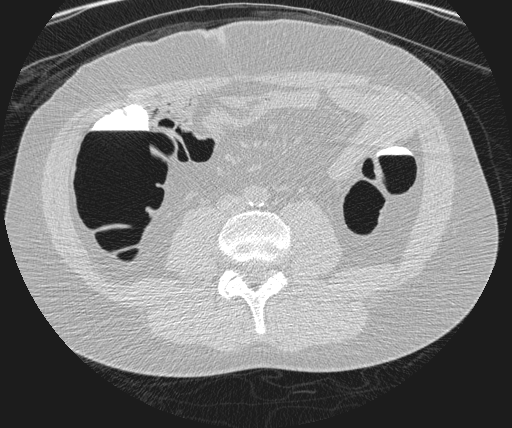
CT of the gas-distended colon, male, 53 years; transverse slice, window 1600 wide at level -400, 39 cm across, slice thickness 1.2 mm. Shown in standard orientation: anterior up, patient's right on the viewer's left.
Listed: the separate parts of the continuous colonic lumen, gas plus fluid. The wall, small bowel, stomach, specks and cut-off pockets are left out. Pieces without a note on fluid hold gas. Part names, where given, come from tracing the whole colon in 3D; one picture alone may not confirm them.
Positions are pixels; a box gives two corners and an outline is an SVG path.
The fluid lies against the front wall of the bowel, so the patient is prone (lying on the front).
Height: about 3 cm above the iliac crests. The open lumen of the colon shows in 5 places.
Loop of colon, on the patient's right, at x1=74 y1=104 x2=173 y2=250: 6.1 cm wide, fluid fills about 10%, tagged (1230 HU), up to 22 mm deep, fluid at x1=92 y1=104 x2=149 y2=132. Loop of colon, on the patient's right, at x1=118 y1=249 x2=137 y2=259: 0.7 cm wide. Loop of colon, on the patient's left, at x1=344 y1=181 x2=384 y2=233: 2.7 cm wide. Loop of colon, on the patient's left, at x1=362 y1=159 x2=374 y2=178: 0.7 cm wide. Loop of colon, on the patient's left, at x1=377 y1=147 x2=415 y2=193: 2.5 cm wide, about 20% fluid, contrast-tagged, about 1310 HU, up to 8 mm deep, fluid at x1=377 y1=147 x2=411 y2=156.